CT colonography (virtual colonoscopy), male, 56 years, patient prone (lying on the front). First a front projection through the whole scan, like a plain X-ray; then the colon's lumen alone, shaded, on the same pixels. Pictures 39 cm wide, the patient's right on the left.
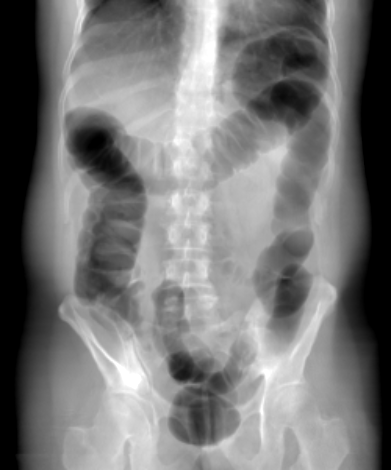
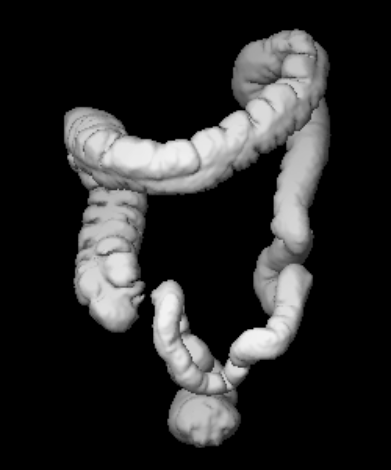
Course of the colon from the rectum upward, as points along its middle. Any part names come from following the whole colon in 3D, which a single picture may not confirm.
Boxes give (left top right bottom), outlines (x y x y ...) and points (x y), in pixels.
Rectum: (195 437) to (202 403) to (197 373) to (182 371).
Upper rectum or lowest sigmoid colon: (182 371) to (196 364) to (184 348).
Sigmoid colon: (184 348) to (170 311) to (169 298) to (164 334) to (184 367) to (214 381) to (239 364) to (251 344) to (280 331) to (291 303) to (292 283).
Sigmoid-descending junction: (292 283) to (292 294) to (273 294) to (269 276).
Descending colon: (269 276) to (288 251) to (301 241) to (293 215) to (300 180) to (311 147) to (311 119) to (288 100) to (254 86) to (262 63).
Left colic (splenic) flexure: (262 63) to (298 54) to (310 74) to (304 89).
Transverse colon: (304 89) to (282 113) to (251 136) to (221 159) to (190 181) to (151 177) to (115 163) to (107 158).
Hepatic flexure: (107 158) to (95 133) to (89 150).
Ascending colon: (89 150) to (113 179) to (120 212) to (110 249) to (109 257).
Upper cecum or lowest ascending colon: (109 257) to (110 283).
Cecum: (110 283) to (120 274).
Centerline length 166 cm. Lumen volume: 2,090 mL gas, 190 mL fluid. Most fluid lies in the transverse colon (80 mL). Widest in the ascending colon, 4.5 cm. Above the iliac crests, the splenic flexure rises 22 cm and the hepatic flexure 14 cm.